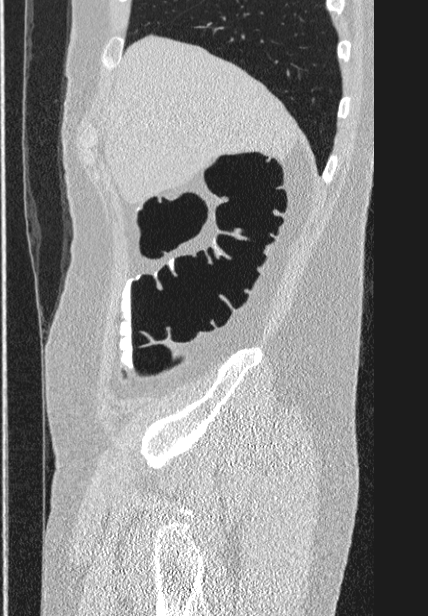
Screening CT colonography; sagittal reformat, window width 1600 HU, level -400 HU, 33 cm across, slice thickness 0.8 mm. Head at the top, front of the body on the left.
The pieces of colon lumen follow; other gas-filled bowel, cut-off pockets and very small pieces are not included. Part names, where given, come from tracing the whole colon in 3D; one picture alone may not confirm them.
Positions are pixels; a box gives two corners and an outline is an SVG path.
Position: prone (face down), as the fluid layers on the anterior side.
The plane lies 12 cm right of the midline. 2 separate pieces of colon lumen.
1. Colon: outline M251 152L280 166L281 185L274 188L284 191L286 201L284 212L274 206L271 211L282 222L275 235L268 232L273 240L262 249L259 274L243 289L245 301L235 308L219 293L230 311L226 321L218 326L212 318V329H200L186 341H174L169 325L157 340L139 329L148 341L138 348L162 345L171 361L179 362L153 373L130 367L122 361L121 347L125 284L151 275L161 291L158 273L166 266L177 277V257L203 251L211 266L210 247L217 260L232 259L218 244L219 235L250 241L239 226L219 228L217 207L229 197L213 193L204 176L220 156Z; 4.3 cm wide; fluid fills about 5%, contrast-tagged, about 1030 HU, fluid at x1=121 y1=275 x2=141 y2=367.
2. Colon: x1=138 y1=193 x2=207 y2=257; 3.6 cm wide; gas only.